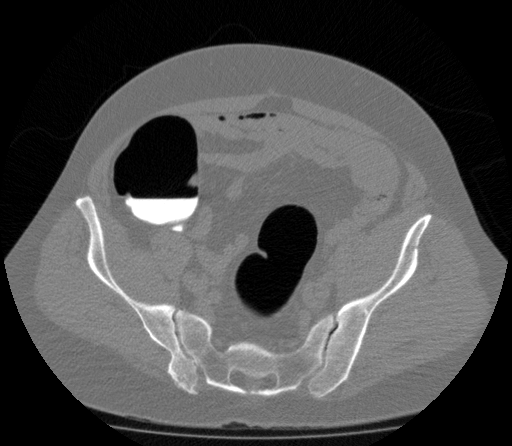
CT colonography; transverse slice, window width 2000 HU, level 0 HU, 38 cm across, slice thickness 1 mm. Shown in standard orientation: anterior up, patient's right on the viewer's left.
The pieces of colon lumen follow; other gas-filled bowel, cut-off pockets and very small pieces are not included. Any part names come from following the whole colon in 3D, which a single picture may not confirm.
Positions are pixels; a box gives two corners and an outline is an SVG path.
Patient supine: fluid settles along the back wall.
Height: about 8 cm below the top of the iliac crests. Colon lumen: 2 pieces.
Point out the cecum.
On the patient's right, x1=114 y1=116 x2=196 y2=230, 5.1 cm wide, about 25% fluid, tagged bright, near 1140 HU, up to 27 mm deep, fluid at x1=125 y1=195 x2=196 y2=230.
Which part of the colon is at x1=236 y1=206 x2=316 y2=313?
Sigmoid colon near the rectum, 4.1 cm wide, gas only.